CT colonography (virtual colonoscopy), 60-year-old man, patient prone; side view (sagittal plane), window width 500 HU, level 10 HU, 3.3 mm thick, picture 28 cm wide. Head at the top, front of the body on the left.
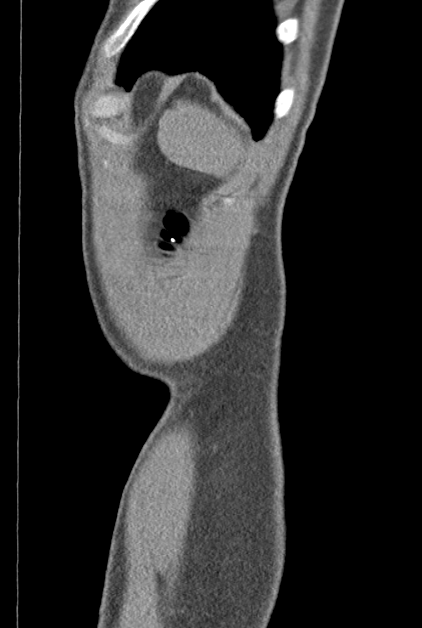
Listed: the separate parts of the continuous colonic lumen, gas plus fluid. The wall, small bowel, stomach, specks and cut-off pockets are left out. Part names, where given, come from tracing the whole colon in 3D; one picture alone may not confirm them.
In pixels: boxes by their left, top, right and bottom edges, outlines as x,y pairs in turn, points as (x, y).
The plane lies 14 cm left of the midline. One piece of colon lumen.
1. Descending colon: (l=165, t=215, r=184, b=232); 1.0 cm wide; no fluid.